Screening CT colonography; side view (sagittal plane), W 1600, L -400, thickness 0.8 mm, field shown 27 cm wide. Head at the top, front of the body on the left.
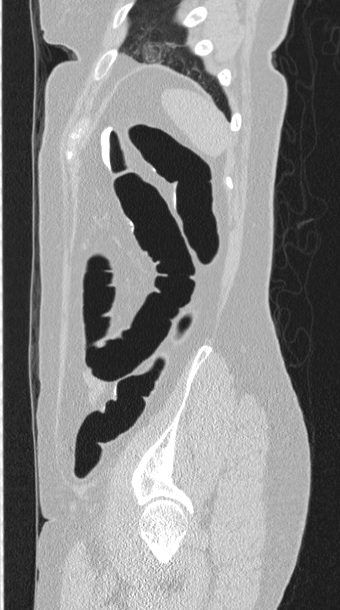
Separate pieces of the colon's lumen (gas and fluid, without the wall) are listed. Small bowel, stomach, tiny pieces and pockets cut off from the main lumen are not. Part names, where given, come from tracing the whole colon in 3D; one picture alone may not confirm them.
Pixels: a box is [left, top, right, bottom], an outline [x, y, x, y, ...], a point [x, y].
The fluid lies against the anterior wall of the bowel, so the patient is prone (face down).
The plane lies 11 cm left of the midline. The open lumen of the colon shows in 5 places.
| Part | Place | Width | Content |
| --- | --- | --- | --- |
| sigmoid colon near the descending colon | outline [158, 359, 162, 360, 162, 367, 148, 394, 140, 396, 144, 405, 139, 415, 132, 425, 114, 438, 96, 441, 100, 447, 98, 460, 87, 473, 78, 476, 75, 473, 77, 436, 86, 418, 94, 411, 104, 413, 106, 403, 118, 398, 118, 383, 151, 371] | 2.3 cm | gas only |
| transverse colon | outline [129, 173, 154, 187, 165, 203, 190, 257, 194, 271, 188, 277, 194, 285, 189, 300, 168, 319, 167, 333, 153, 351, 129, 373, 109, 381, 95, 376, 86, 362, 83, 307, 89, 260, 98, 256, 107, 261, 109, 268, 103, 271, 111, 273, 111, 277, 106, 286, 114, 288, 110, 307, 100, 315, 109, 318, 108, 325, 104, 334, 91, 344, 99, 349, 107, 341, 123, 339, 123, 332, 132, 327, 147, 297, 161, 292, 155, 285, 157, 276, 168, 275, 157, 270, 161, 262, 154, 261, 139, 244, 135, 225, 116, 192, 116, 179] | 3.2 cm | gas-filled, no fluid |
| left colic (splenic) flexure running into the transverse colon | [101, 128, 124, 171] | 1.5 cm | about 45% fluid, tagged bright, near 1310 HU, up to 9 mm deep, fluid at [101, 128, 111, 167] |
| descending colon running into the left colic (splenic) flexure | outline [137, 125, 162, 131, 208, 166, 210, 210, 217, 234, 217, 248, 208, 262, 200, 260, 184, 231, 177, 210, 179, 182, 170, 182, 158, 173, 132, 141, 129, 131] | 2.8 cm | gas, with bright residue at its wall |
| descending colon | [179, 317, 189, 331] | 0.6 cm | gas-filled, no fluid |